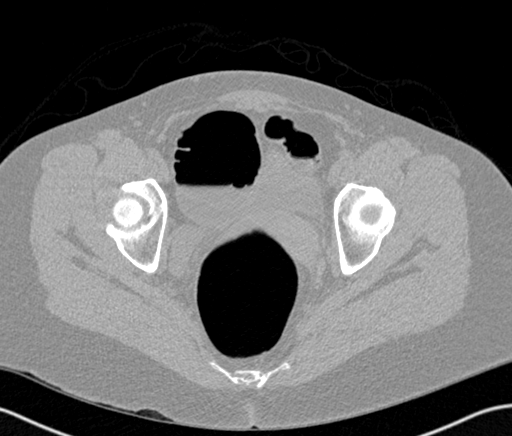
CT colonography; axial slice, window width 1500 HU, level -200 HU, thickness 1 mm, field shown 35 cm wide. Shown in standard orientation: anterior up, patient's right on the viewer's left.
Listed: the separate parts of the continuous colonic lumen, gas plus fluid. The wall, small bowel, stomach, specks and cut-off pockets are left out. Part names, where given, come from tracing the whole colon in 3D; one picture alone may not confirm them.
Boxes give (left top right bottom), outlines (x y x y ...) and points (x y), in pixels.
Position: supine (lying on the back), as the fluid layers on the back side.
Level: about 11 cm below the top of the iliac crests. 2 separate pieces of colon lumen.
| Part | Side | Place | Width | Content |
| --- | --- | --- | --- | --- |
| cecum | on the patient's right | (175 111 260 224) | 5.4 cm | 35% of it is fluid, untagged (20 HU), up to 33 mm deep, fluid at (177 177 259 224) |
| rectum | near the midline | (198 232 296 356) | 6.6 cm | gas-filled, no fluid |